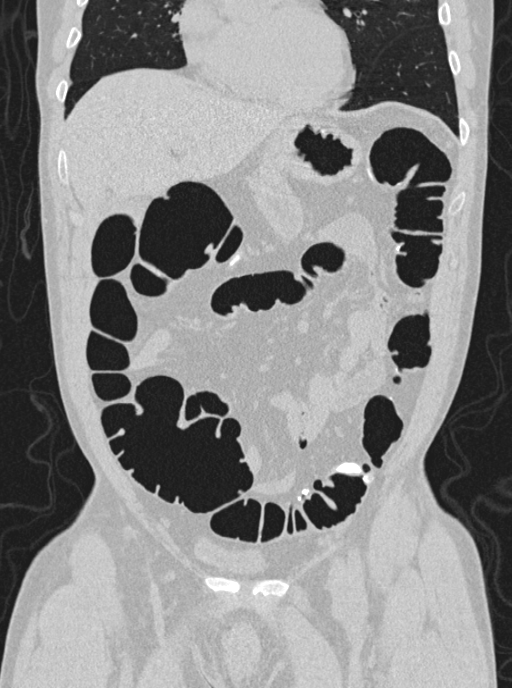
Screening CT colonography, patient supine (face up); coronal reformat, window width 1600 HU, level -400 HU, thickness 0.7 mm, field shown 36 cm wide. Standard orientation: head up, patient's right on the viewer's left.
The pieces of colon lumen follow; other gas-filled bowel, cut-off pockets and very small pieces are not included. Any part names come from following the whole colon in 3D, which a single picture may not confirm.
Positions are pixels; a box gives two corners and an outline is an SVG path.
12 separate pieces of colon lumen.
1. Cecum, on the patient's right: outline M156 376L174 379L182 388L177 428L184 430L199 420L215 418L218 421L214 436L220 438L223 421H237L239 434L235 441L243 455L238 461L246 463L252 476L245 491L239 488L233 499L211 510L195 512L179 502L178 495L172 502L163 499L158 483L154 492L150 491L132 475L133 467L122 466L118 459L125 451L114 453L110 441L123 436L126 430L120 427L107 436L101 418L103 410L114 404H131L135 415L141 416L144 409L135 396L137 387Z; 5.0 cm wide; gas only.
2. Ascending colon near the right colic (hepatic) flexure, on the patient's right: x1=131 y1=265 x2=165 y2=295; 1.6 cm wide; gas only.
3. Right colic (hepatic) flexure, on the patient's right: x1=139 y1=182 x2=232 y2=278; 4.7 cm wide; gas only.
4. Sigmoid colon, near the midline: x1=211 y1=500 x2=260 y2=541; 2.3 cm wide; filled with gas.
5. Transverse colon running into the right colic (hepatic) flexure, near the midline: outline M235 226L239 228L241 232V240L237 248L229 257L225 260L219 261L216 259L217 254L225 242L226 238L230 234L231 230Z; 1.0 cm wide; gas-filled, no fluid.
6. Sigmoid colon, near the midline: x1=262 y1=503 x2=284 y2=541; 1.4 cm wide; gas only.
7. Sigmoid colon, on the patient's left: x1=295 y1=511 x2=305 y2=529; 0.7 cm wide; filled with gas.
8. Sigmoid colon, on the patient's left: outline M337 473L348 477H359L365 489L359 497L360 501L354 505L353 512L335 524L328 527L322 525L319 528L309 518L303 505L306 500H311L312 495L317 494L331 510L336 511L338 509L336 503L321 489L315 488L314 483L319 480L323 488H333L335 484L332 476Z; 2.0 cm wide; gas-filled; some tagged residue lies along the wall.
9. Sigmoid colon near the descending colon, on the patient's left: outline M374 396L387 398L402 423L399 436L389 444L380 456L379 467L373 463L363 444L365 409Z; 2.5 cm wide; gas only.
10. Descending colon running into the splenic flexure, on the patient's left: outline M394 128L419 132L449 163L447 180L419 182L414 186L444 187L441 195L425 198L442 203L440 214L435 217L441 220V231L399 228L395 223L398 194L410 186L420 163L408 168L394 184L377 180L370 160L371 150L382 134Z; 3.0 cm wide; filled with gas.
11. Descending colon, on the patient's left: x1=388 y1=314 x2=430 y2=368; 2.5 cm wide; no fluid.
12. Descending colon, on the patient's left: x1=392 y1=232 x2=441 y2=286; 2.3 cm wide; gas only.